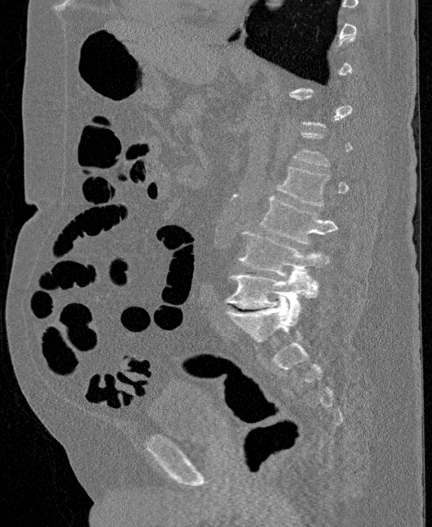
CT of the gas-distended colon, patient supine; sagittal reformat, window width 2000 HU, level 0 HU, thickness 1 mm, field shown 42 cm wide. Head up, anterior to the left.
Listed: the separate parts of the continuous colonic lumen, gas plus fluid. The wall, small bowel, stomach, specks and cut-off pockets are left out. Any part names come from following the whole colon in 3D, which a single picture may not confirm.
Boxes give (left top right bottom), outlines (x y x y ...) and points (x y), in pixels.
The plane lies 3 cm left of the midline. The open lumen of the colon shows in 10 places.
Colonic loop at outline (51 327 58 331 61 340 65 346 70 349 77 361 76 365 70 372 60 374 54 371 44 356 42 345 44 342 43 337 47 332 47 329): 2.6 cm wide, gas only. Colonic loop at outline (72 303 81 304 86 307 90 313 91 319 86 322 85 325 95 334 96 340 93 347 89 349 81 350 76 347 69 337 69 327 60 320 64 308): 2.4 cm wide, filled with gas. Colonic loop at (78 126 120 167): 3.7 cm wide, filled with gas. Colonic loop at outline (94 375 98 375 99 377 97 383 97 386 99 388 105 388 107 385 105 375 111 375 113 377 113 386 119 392 116 394 120 405 118 407 110 406 108 404 107 399 96 402 89 401 87 399 86 395 89 390 91 379): 1.5 cm wide, no fluid. Colonic loop at (94 116 108 124): 0.7 cm wide, filled with gas. Colonic loop at outline (119 372 132 382 135 383 139 381 146 381 145 383 140 385 140 387 143 388 144 392 142 395 138 395 136 393 136 388 132 384 121 381 117 376): 0.7 cm wide, gas-filled, no fluid. Colonic loop at (122 392 132 405): 0.6 cm wide, gas only. Colonic loop at outline (132 360 138 362 147 361 149 365 147 370 150 372 149 376 137 372 135 370 130 370 132 367 128 365): 1.1 cm wide, filled with gas. Colonic loop at outline (202 355 230 361 242 375 257 384 266 401 273 404 274 414 253 422 247 422 235 415 225 399 224 383 228 376 226 373 201 377 191 374 184 366 189 359): 3.4 cm wide, gas only. Rectum at outline (284 421 291 422 296 426 297 436 293 438 293 444 271 452 260 462 258 469 251 470 247 464 244 446 245 438 253 429 265 428): 2.9 cm wide, gas only.